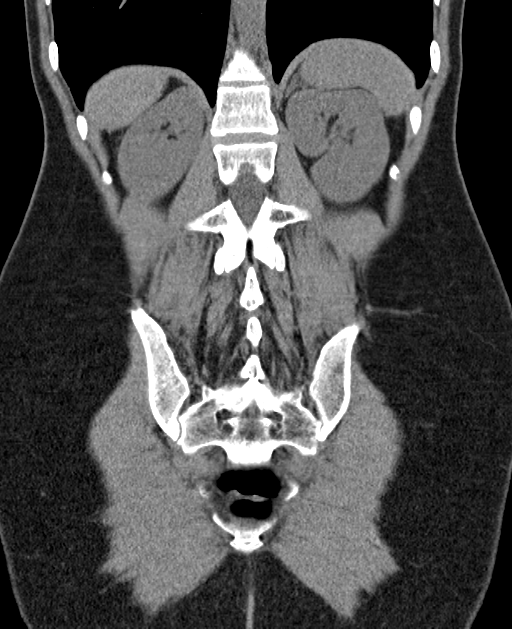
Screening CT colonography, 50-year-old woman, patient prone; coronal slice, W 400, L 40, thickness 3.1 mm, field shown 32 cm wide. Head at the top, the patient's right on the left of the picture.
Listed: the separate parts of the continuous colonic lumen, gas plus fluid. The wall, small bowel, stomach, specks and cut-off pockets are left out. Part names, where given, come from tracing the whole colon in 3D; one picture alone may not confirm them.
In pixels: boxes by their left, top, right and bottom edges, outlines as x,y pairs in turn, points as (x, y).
The open lumen of the colon shows in 2 places.
| Part | Side | Place | Width | Content |
| --- | --- | --- | --- | --- |
| rectosigmoid region | near the midline | (l=234, t=480, r=253, b=492) | 0.6 cm | filled with gas |
| rectum near the sigmoid colon | near the midline | (l=256, t=477, r=268, b=493) | 0.6 cm | filled with gas |